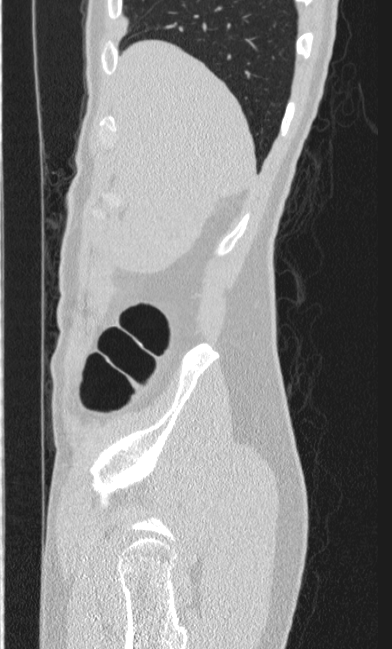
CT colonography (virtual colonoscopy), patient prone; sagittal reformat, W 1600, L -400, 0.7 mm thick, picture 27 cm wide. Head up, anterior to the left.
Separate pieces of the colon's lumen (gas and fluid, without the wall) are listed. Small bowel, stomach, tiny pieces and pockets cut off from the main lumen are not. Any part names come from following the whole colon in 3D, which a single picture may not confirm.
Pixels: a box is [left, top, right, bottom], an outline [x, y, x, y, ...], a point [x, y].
The plane lies 12 cm right of the midline. The open lumen of the colon shows in 3 places.
| Part | Place | Width | Content |
| --- | --- | --- | --- |
| cecum | [80, 353, 133, 411] | 3.1 cm | filled with gas |
| cecum | outline [111, 327, 116, 327, 128, 335, 139, 348, 153, 358, 153, 370, 144, 380, 139, 381, 132, 377, 99, 349, 98, 342, 101, 335] | 2.0 cm | gas only |
| cecum near the ascending colon | outline [138, 304, 145, 304, 157, 309, 166, 320, 168, 329, 167, 344, 159, 355, 146, 348, 138, 338, 121, 325, 122, 312] | 2.4 cm | gas-filled, no fluid |